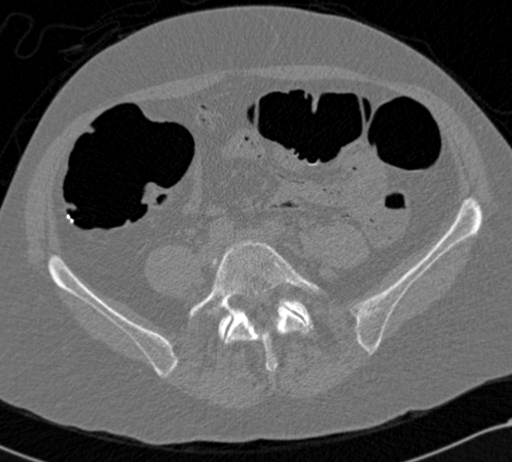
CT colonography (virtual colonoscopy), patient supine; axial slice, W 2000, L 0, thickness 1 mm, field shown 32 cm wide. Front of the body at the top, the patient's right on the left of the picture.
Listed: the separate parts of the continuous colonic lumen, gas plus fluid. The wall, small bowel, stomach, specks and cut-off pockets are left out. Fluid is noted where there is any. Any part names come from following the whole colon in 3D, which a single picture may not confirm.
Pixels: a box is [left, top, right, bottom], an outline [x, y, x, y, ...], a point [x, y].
The slice lies about 2 cm below the top of the iliac crests. The open lumen of the colon shows in 3 places.
1. Cecum near the ascending colon, on the patient's right: [63, 104, 193, 228]; 4.9 cm wide.
2. Transverse colon, on the patient's left: [259, 90, 361, 162]; 3.1 cm wide.
3. Junction of the sigmoid and descending colon, on the patient's left: [368, 97, 440, 169]; 3.9 cm wide.